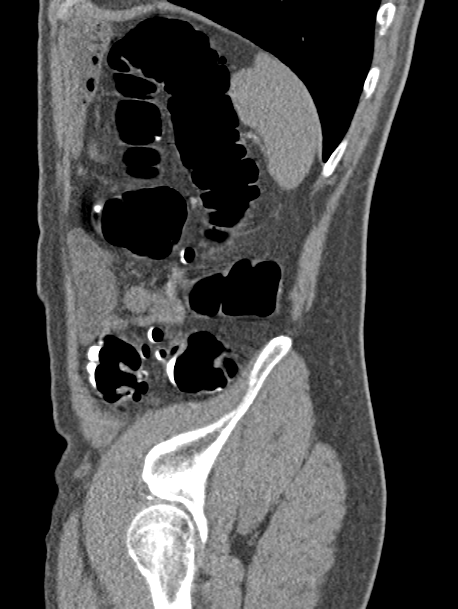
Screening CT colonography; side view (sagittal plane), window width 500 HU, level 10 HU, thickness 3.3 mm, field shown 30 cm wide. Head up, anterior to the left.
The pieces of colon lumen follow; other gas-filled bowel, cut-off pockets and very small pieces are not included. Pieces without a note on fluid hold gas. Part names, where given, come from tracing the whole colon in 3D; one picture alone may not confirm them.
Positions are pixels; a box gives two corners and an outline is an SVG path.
Patient prone (face down): fluid settles along the front wall.
The plane lies 10 cm left of the midline. The open lumen of the colon shows in 9 places.
| Part | Place | Width | Content |
| --- | --- | --- | --- |
| sigmoid colon | outline M109 337L131 346L139 360L137 367H132L122 359L116 361L117 370L121 374L133 377L134 383H120L114 387L111 394L102 391L97 385H93L88 368L89 351L92 346L105 348Z | 1.8 cm | fluid fills about 20%, tagged bright, near 760 HU, up to 11 mm deep, fluid at x1=88 y1=346 x2=103 y2=385 |
| transverse colon | x1=103 y1=188 x2=185 y2=257 | 3.6 cm | gas |
| descending colon running into the splenic flexure | outline M153 18L183 21L194 32L204 35L208 48L216 53L215 66L227 71V87L221 96L228 97L236 118L232 128L237 137L232 142L244 149L237 160L241 163L249 159L257 172L254 180L245 184L255 187L257 195L249 198L239 215L227 224L213 221V214L221 210L206 206L202 196L213 188L200 187L193 178L195 169L183 162L169 107L175 94L166 89V80L147 75L142 66L118 51V60L126 69L109 63L115 44Z | 3.9 cm | gas |
| splenic flexure running into the transverse colon | x1=117 y1=74 x2=153 y2=93 | 1.1 cm | gas |
| transverse colon near the splenic flexure | x1=118 y1=100 x2=159 y2=143 | 2.3 cm | gas |
| transverse colon | x1=127 y1=149 x2=155 y2=165 | 1.1 cm | gas |
| transverse colon | x1=132 y1=167 x2=152 y2=175 | 0.5 cm | gas |
| junction of the sigmoid and descending colon | x1=175 y1=333 x2=225 y2=391 | 2.3 cm | gas, with bright residue at its wall |
| descending colon | x1=191 y1=261 x2=279 y2=315 | 2.9 cm | gas |